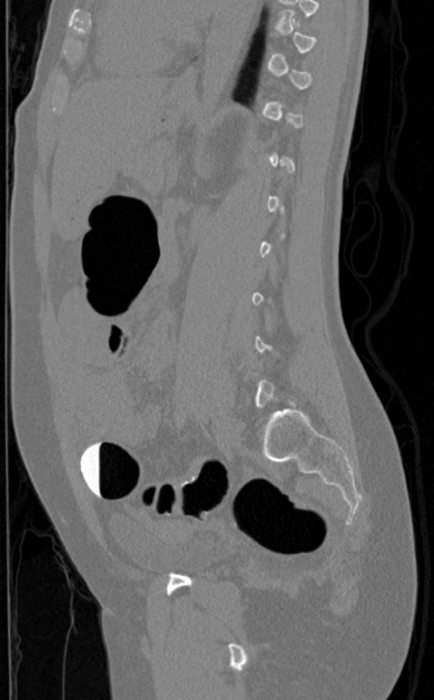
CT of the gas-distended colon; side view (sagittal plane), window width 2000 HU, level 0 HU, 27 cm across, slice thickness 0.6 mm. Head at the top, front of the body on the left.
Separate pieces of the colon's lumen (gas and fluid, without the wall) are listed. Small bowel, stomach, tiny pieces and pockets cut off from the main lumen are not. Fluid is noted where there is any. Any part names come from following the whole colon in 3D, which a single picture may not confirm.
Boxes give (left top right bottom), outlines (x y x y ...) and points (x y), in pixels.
The fluid lies against the front wall of the bowel, so the patient is prone (lying on the front).
The plane lies 3 cm left of the midline. The open lumen of the colon shows in 5 places.
1. Sigmoid colon: (80 443 138 498); 3.2 cm wide; fluid fills about 35%, contrast-tagged, about 1000 HU, up to 15 mm deep, fluid at (80 443 103 498).
2. Transverse colon: (82 196 159 315); 4.6 cm wide.
3. Sigmoid colon: (157 485 173 512); 0.8 cm wide.
4. Sigmoid colon: (183 462 226 516); 1.9 cm wide.
5. Sigmoid colon near the rectum: outline (253 480 269 482 287 497 293 508 315 513 324 523 321 543 311 551 278 552 241 529 234 502 240 490); 3.2 cm wide.